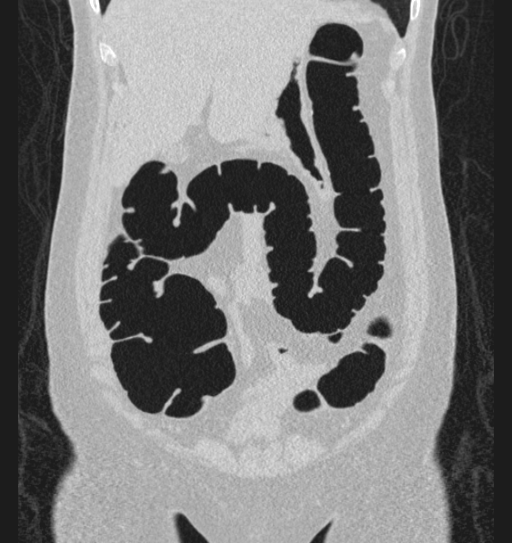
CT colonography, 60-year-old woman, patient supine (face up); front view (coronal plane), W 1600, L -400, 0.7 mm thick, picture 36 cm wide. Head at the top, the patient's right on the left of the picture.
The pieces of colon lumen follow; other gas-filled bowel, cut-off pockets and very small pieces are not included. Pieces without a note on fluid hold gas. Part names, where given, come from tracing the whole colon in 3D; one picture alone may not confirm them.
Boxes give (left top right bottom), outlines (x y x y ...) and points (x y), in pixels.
6 separate pieces of colon lumen.
| Part | Side | Place | Width |
| --- | --- | --- | --- |
| cecum near the ascending colon | on the patient's right | outline (119 237 136 249 125 266 129 271 146 257 167 265 151 281 156 298 171 275 186 275 200 283 224 316 224 335 191 352 224 344 234 376 220 392 203 394 191 415 166 413 180 387 160 410 149 412 130 399 117 375 111 356 115 343 153 342 142 331 112 338 121 321 107 328 100 314 100 306 113 300 101 300 101 290 118 275 102 277) | 4.4 cm |
| transverse colon near the hepatic flexure | across the midline | outline (310 61 352 67 344 74 356 82 357 104 351 109 362 116 358 121 372 142 367 157 375 158 380 174 368 190 381 191 384 222 376 287 361 295 359 309 351 308 347 325 330 333 300 330 276 309 272 290 279 283 271 280 267 259 274 247 264 228 265 217 276 208 272 200 263 212 256 204 251 212 234 210 228 202 227 219 203 251 173 259 144 253 143 240 133 239 123 223 125 213 135 212 123 205 124 192 147 163 161 163 159 174 175 176 177 197 169 205 176 208 175 228 184 204 196 211 187 189 207 168 214 165 221 175 221 164 235 159 255 161 257 170 271 163 294 176 307 197 315 253 306 270 312 273 306 296 323 292 319 278 331 258 353 268 337 253 336 239 342 231 361 228 343 227 335 215 342 192 334 188 315 131) | 3.4 cm |
| sigmoid colon | on the patient's left | (294 390 318 410) | 1.3 cm |
| splenic flexure | on the patient's left | (310 24 361 60) | 2.5 cm |
| sigmoid colon near the descending colon | on the patient's left | outline (366 344 375 345 383 352 383 371 374 382 371 391 360 400 345 407 335 407 321 393 318 388 319 381 336 368 343 357 360 352 368 354 364 348) | 2.9 cm |
| junction of the sigmoid and descending colon | on the patient's left | (370 320 388 336) | 1.0 cm |